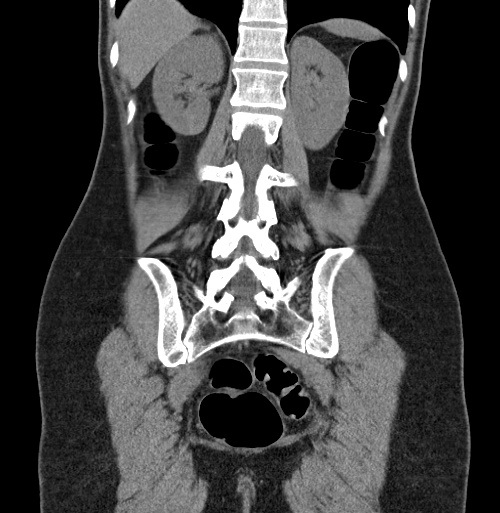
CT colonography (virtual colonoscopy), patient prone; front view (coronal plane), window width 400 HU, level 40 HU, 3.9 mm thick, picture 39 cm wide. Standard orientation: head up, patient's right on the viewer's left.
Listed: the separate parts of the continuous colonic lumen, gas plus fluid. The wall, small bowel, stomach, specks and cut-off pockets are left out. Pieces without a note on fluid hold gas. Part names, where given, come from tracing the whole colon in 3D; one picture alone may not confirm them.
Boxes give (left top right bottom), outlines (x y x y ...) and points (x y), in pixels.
Colon lumen: 10 pieces.
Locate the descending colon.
On the patient's left, (334 161 360 180), 1.4 cm wide; on the patient's left, (338 130 371 160), 2.1 cm wide; on the patient's left, (347 101 380 131), 2.0 cm wide; descending colon running into the left colic (splenic) flexure, on the patient's left, (350 42 396 102), 3.5 cm wide.
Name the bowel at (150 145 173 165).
Ascending colon near the hepatic flexure, 1.6 cm wide.
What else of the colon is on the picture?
Ascending colon near the hepatic flexure, on the patient's right, (147 127 170 141), 1.1 cm wide.
Rectum near the sigmoid colon, near the midline, (200 394 280 445), 3.9 cm wide.
Rectosigmoid region, near the midline, (213 361 250 386), 1.9 cm wide.
Sigmoid colon, near the midline, outline (268 356 272 356 275 360 280 362 282 365 280 373 282 375 286 375 288 373 290 375 294 375 296 378 295 381 284 385 277 390 273 390 271 389 269 384 272 378 268 371 265 370 262 373 261 378 257 377 256 372 258 361), 1.1 cm wide.
Sigmoid colon, on the patient's left, outline (296 387 298 388 293 395 296 398 303 398 306 402 304 410 299 416 295 412 286 411 282 404 282 400 289 395), 1.2 cm wide.